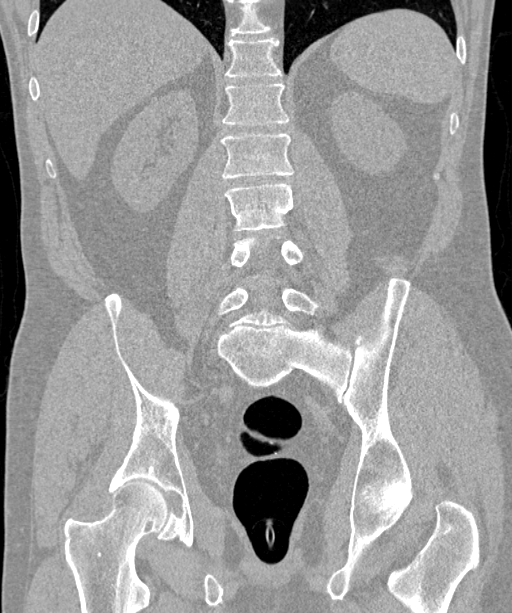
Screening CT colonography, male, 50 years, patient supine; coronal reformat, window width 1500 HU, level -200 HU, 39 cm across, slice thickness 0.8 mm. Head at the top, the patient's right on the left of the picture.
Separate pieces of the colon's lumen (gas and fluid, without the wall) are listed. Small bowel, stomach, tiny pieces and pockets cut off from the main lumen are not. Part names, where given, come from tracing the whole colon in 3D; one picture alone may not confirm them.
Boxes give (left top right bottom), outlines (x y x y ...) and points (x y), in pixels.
3 separate pieces of colon lumen.
| Part | Side | Place | Width | Content |
| --- | --- | --- | --- | --- |
| rectum | near the midline | (233 458 307 562) | 5.2 cm | filled with gas |
| rectum near the sigmoid colon | near the midline | outline (243 433 248 434 250 438 261 442 262 444 266 442 267 444 277 446 278 448 275 451 265 454 251 453 244 445 243 438 241 436) | 1.1 cm | gas only |
| upper rectum or lowest sigmoid colon | near the midline | (244 396 300 437) | 2.9 cm | gas only |